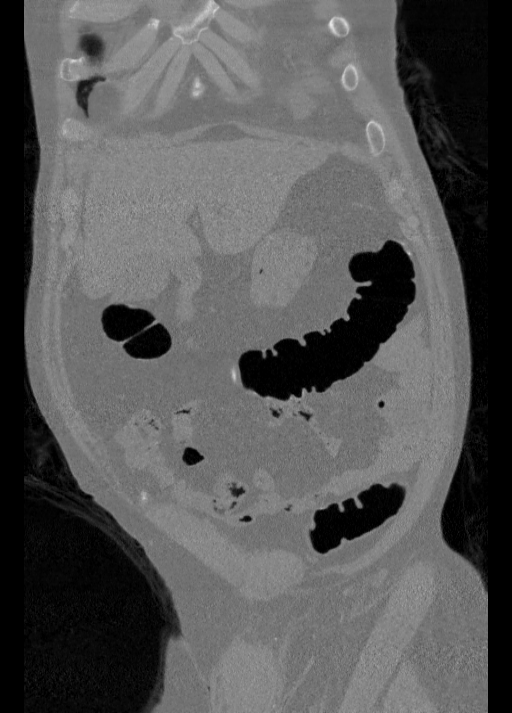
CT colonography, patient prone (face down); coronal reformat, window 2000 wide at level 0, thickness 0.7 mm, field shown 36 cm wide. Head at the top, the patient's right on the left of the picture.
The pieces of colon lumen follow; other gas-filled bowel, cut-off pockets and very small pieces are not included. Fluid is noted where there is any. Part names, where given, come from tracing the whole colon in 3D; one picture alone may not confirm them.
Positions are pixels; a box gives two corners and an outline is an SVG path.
5 separate pieces of colon lumen.
Transverse colon, on the patient's right, at x1=102 y1=305 x2=153 y2=340: 2.2 cm wide. Transverse colon, on the patient's right, at outline M158 323L166 330L170 339V344L165 352L156 355L155 357L145 358L135 357L126 350L124 345L133 337L143 333Z: 2.0 cm wide. Cecum, on the patient's right, at x1=137 y1=491 x2=148 y2=507: 0.8 cm wide, fluid-filled, almost no gas, near 130 HU. Splenic flexure running into the transverse colon, on the patient's left, at outline M389 240L398 244L411 262L413 276L409 279L414 294L393 332L378 343L371 357L323 391H317L314 385L309 391L302 386L299 397L290 393L280 399L246 386L239 365L244 353L259 351L265 359L269 350L277 357L274 346L283 339H295L304 347L305 335L317 331L324 336L325 330L331 332L335 321L350 319L351 302L354 298L362 299L357 289L373 283L370 279H354L350 262L359 254L378 253Z: 3.2 cm wide. Sigmoid colon, on the patient's left, at outline M377 484L385 489L393 485L401 489L403 497L396 512L353 538L348 539L343 535L336 546L323 553L317 550L311 539V532L317 524V511L337 505L339 512L343 513V502L349 499L353 500L357 509H362L364 505L359 495Z: 2.2 cm wide.